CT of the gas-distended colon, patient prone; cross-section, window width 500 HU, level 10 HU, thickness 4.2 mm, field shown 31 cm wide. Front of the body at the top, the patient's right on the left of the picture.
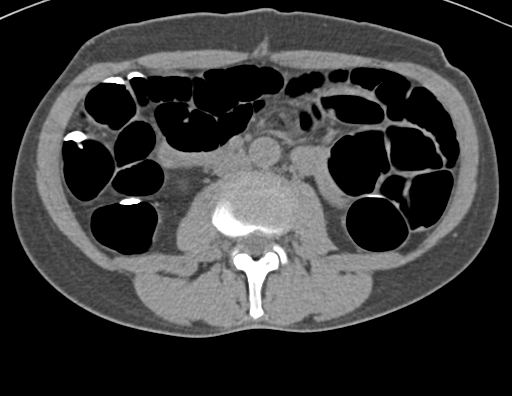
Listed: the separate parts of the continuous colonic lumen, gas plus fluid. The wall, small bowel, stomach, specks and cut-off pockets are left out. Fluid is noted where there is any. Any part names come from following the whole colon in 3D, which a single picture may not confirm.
Boxes give (left top right bottom), outlines (x y x y ...) and points (x y), in pixels.
Level: about 4 cm above the top of the iliac crests. 5 separate pieces of colon lumen.
Transverse colon, on the patient's right, at (64 132 111 199): 2.5 cm wide, 10% of it is fluid, contrast-tagged, about 2420 HU, up to 9 mm deep, fluid at (65 132 85 146). Transverse colon, on the patient's right, at (86 78 134 127): 2.4 cm wide, fluid fills about 5%, tagged bright, near 1390 HU, up to 5 mm deep, fluid at (104 78 123 85). Ascending colon, on the patient's right, at (92 203 155 252): 2.7 cm wide, gas, with bright residue at its wall. Transverse colon, on the patient's right, at (130 73 145 102): 0.8 cm wide, 20% of it is fluid, contrast-tagged, about 1030 HU, up to 4 mm deep, fluid at (130 73 141 79). Descending colon, on the patient's left, at (348 195 406 249): 3.0 cm wide.